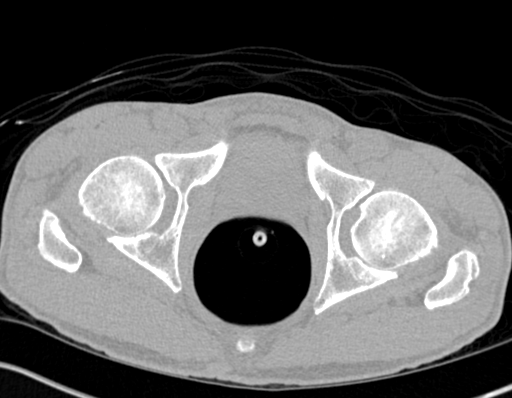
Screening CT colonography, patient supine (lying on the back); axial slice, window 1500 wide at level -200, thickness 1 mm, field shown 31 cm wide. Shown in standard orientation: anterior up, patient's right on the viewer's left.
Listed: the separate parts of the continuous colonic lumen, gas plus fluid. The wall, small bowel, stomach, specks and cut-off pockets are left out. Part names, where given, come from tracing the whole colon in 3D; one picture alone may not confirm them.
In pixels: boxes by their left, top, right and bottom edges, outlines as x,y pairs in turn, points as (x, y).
Height: about 14 cm below the iliac crests. The open lumen of the colon shows in one place.
1. Rectum, near the midline: (l=194, t=218, r=310, b=324); 6.5 cm wide; gas only.
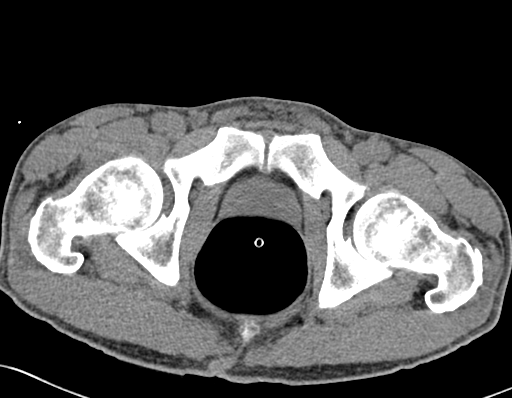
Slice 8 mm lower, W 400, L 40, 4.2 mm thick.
Colon lumen: one piece.
1. Rectum, across the midline: (l=196, t=220, r=305, b=310); 5.5 cm wide; filled with gas.
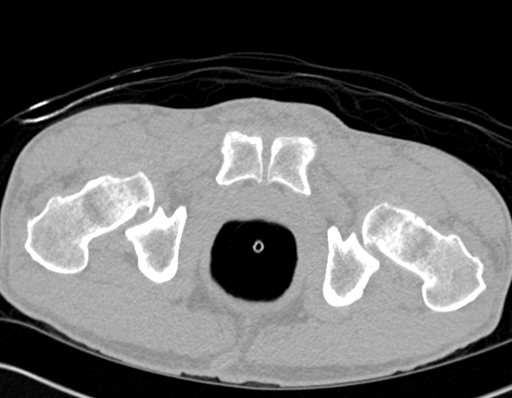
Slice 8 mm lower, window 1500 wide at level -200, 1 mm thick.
One piece of colon lumen.
1. Rectum, near the midline: (l=211, t=221, r=296, b=300); 4.8 cm wide; gas-filled, no fluid.